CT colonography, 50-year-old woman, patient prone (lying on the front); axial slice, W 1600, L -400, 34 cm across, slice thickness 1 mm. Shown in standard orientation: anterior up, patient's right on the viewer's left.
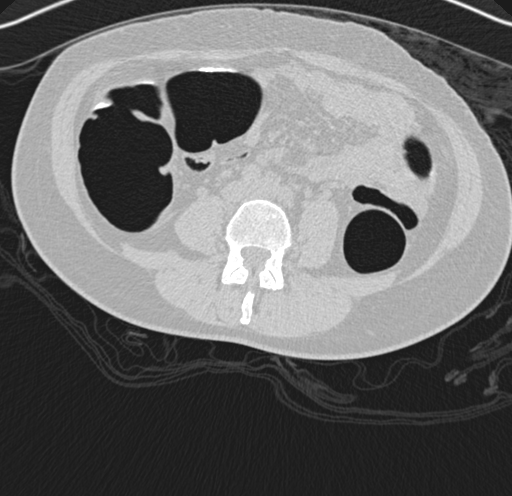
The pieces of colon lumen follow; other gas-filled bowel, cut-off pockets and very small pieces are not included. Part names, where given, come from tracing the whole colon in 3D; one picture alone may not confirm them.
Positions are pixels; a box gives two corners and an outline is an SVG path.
Height: about 2 cm above the iliac crests. The open lumen of the colon shows in 4 places.
| Part | Side | Place | Width | Content |
| --- | --- | --- | --- | --- |
| ascending colon | on the patient's right | x1=79 y1=81 x2=171 y2=231 | 5.3 cm | gas, with bright residue at its wall |
| transverse colon | on the patient's right | x1=167 y1=68 x2=260 y2=151 | 4.8 cm | under 5% fluid, contrast-tagged, about 670 HU, up to 3 mm deep, fluid at x1=200 y1=68 x2=234 y2=72 |
| descending colon | on the patient's left | x1=344 y1=210 x2=404 y2=272 | 3.9 cm | filled with gas |
| transverse colon | on the patient's left | x1=405 y1=139 x2=430 y2=175 | 1.4 cm | gas only |